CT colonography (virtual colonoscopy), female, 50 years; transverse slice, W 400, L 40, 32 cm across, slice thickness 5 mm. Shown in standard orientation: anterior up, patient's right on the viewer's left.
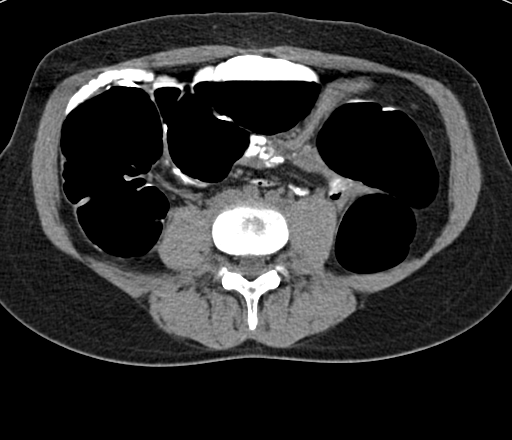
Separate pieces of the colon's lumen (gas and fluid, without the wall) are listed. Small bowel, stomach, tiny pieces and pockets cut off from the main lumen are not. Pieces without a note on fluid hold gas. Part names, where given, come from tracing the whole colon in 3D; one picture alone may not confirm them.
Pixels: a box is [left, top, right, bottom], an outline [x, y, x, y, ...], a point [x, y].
Patient prone (face down): fluid settles along the anterior wall.
The slice lies at the top of the iliac crests. 6 separate pieces of colon lumen.
1. Ascending colon, on the patient's right: [63, 80, 167, 254]; 4.6 cm wide; a little fluid, tagged bright, near 1600 HU, up to 6 mm deep, fluid at [120, 80, 138, 88].
2. Ascending colon running into the cecum, on the patient's right: outline [158, 79, 171, 80, 180, 84, 182, 87, 178, 89, 178, 94, 174, 99, 170, 109, 165, 114, 162, 111, 156, 90, 154, 88, 154, 82]; 1.4 cm wide; about 40% fluid, contrast-tagged, about 410 HU, up to 8 mm deep, fluid at [154, 79, 182, 91].
3. Cecum, on the patient's right: [168, 97, 247, 180]; 3.8 cm wide; gas-filled; some tagged residue lies along the wall.
4. Transverse colon, across the midline: [194, 56, 317, 133]; 4.5 cm wide; fluid fills about 40%, tagged (520 HU), up to 19 mm deep, fluid at [194, 56, 317, 85].
5. Transverse colon, on the patient's left: [320, 104, 435, 203]; 4.6 cm wide.
6. Descending colon near the sigmoid colon, on the patient's left: [337, 196, 413, 270]; 3.4 cm wide.